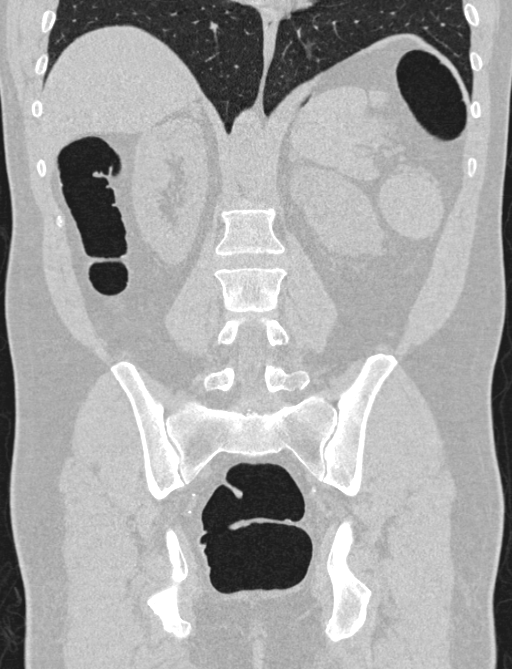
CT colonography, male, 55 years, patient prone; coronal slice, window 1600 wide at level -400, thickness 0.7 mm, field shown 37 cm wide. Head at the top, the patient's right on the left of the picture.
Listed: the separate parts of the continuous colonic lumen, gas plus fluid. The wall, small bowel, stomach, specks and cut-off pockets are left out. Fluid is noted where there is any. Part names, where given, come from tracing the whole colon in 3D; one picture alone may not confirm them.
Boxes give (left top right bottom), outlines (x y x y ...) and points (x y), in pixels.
The open lumen of the colon shows in 4 places.
1. Right colic (hepatic) flexure running into the ascending colon, on the patient's right: (58 137 125 257); 3.0 cm wide.
2. Ascending colon near the cecum, on the patient's right: (89 263 126 294); 2.3 cm wide.
3. Rectum, across the midline: (201 464 311 592); 4.7 cm wide.
4. Descending colon running into the left colic (splenic) flexure, on the patient's left: (397 50 465 139); 3.8 cm wide.